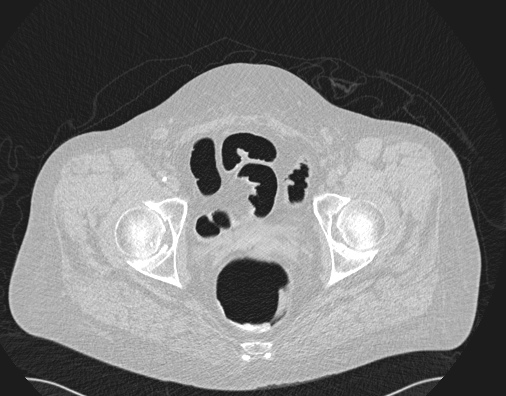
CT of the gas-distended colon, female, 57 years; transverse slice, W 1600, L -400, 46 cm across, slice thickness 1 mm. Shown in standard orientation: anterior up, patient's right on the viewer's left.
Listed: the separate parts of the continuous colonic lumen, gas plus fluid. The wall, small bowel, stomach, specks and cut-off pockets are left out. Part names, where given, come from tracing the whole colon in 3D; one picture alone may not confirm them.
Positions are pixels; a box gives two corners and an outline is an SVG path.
Position: supine (lying on the back), as the fluid layers on the back side.
The slice lies about 14 cm below the iliac crests. Colon lumen: 2 pieces.
Rectum, near the midline, at x1=217 y1=259 x2=286 y2=330: 5.4 cm wide, 5% of it is fluid, tagged (310 HU), up to 10 mm deep, fluid at x1=230 y1=320 x2=270 y2=330. Sigmoid colon, on the patient's left, at outline M303 164L307 168V176H305L303 180L306 183V186L303 188L302 198L300 200L298 199L291 201L289 198L288 187L293 186L295 182L290 178V175L294 172V170H300Z: 1.3 cm wide, filled with gas.